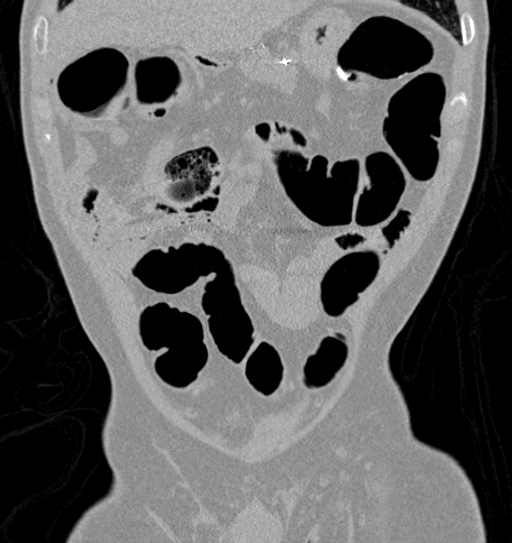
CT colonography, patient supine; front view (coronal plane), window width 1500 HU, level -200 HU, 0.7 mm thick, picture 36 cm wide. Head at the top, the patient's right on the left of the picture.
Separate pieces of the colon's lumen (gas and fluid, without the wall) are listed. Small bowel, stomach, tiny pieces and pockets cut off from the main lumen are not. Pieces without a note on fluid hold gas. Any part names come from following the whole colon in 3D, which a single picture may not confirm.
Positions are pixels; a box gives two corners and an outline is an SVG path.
12 separate pieces of colon lumen.
Right colic (hepatic) flexure, on the patient's right, at x1=58 y1=48 x2=127 y2=111: 3.6 cm wide. Sigmoid colon, on the patient's right, at outline M186 243H203L217 249L229 265L240 304L252 328V341L239 361L219 349L210 330L211 314L203 308L205 288L217 276L213 270L173 293L147 286L133 272L148 252L160 250L167 254L170 247L177 250Z: 2.9 cm wide. Transverse colon near the right colic (hepatic) flexure, on the patient's right, at x1=136 y1=57 x2=178 y2=102: 2.9 cm wide. Sigmoid colon, on the patient's right, at x1=140 y1=303 x2=207 y2=386: 2.9 cm wide. Transverse colon, on the patient's right, at outline M206 147L211 149L216 157V163L221 168L216 175L210 177L209 180L207 179V182L203 177L202 181L198 180L190 184L193 188L198 184L204 190L202 189L201 193L200 190L196 189L189 195L166 193V187L162 183L169 181L166 172L168 165L174 163V160L175 162L182 156L180 155L187 151Z: 2.1 cm wide, part gas, part fluid. Sigmoid colon, near the midline, at x1=246 y1=342 x2=282 y2=394: 2.5 cm wide. Transverse colon, on the patient's left, at x1=278 y1=151 x2=358 y2=225: 3.4 cm wide. Sigmoid colon, on the patient's left, at outline M328 337L334 338L344 344L346 348L345 357L342 364L326 383L308 385L304 370L308 358L317 354L321 343Z: 2.0 cm wide. Sigmoid-descending junction, on the patient's left, at outline M354 252H372L377 259L376 272L371 281L356 294L353 302L345 306L340 313L330 314L324 308L321 284L336 261Z: 2.7 cm wide. Splenic flexure running into the transverse colon, on the patient's left, at x1=338 y1=17 x2=432 y2=78: 4.2 cm wide, gas-filled; some tagged residue lies along the wall. Transverse colon, on the patient's left, at x1=356 y1=153 x2=404 y2=225: 2.3 cm wide. Descending colon, on the patient's left, at x1=383 y1=73 x2=444 y2=180: 3.6 cm wide.